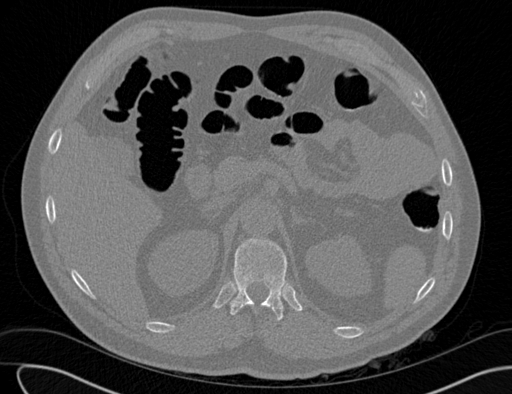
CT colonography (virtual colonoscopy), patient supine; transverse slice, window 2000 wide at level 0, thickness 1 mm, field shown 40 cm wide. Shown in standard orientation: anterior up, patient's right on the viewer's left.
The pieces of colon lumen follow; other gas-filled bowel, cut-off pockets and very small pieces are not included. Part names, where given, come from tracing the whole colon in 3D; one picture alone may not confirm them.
In pixels: boxes by their left, top, right and bottom edges, outlines as x,y pairs in turn, points as (x, y).
Height: about 13 cm above the top of the iliac crests. Colon lumen: 4 pieces.
Hepatic flexure, on the patient's right, at (l=136, t=72, r=190, b=190): 2.8 cm wide, filled with gas. Transverse colon, near the midline, at outline (292,56,298,57,301,60,303,70,296,81,291,81,284,86,290,93,283,96,264,85,264,73,263,72,260,76,260,67,268,59,275,57,279,57,286,63,289,63,289,58): 2.1 cm wide, filled with gas. Transverse colon, on the patient's left, at (l=335, t=74, r=371, b=108): 2.4 cm wide, filled with gas. Descending colon, on the patient's left, at (l=403, t=191, r=438, b=226): 2.3 cm wide, gas-filled; some tagged residue lies along the wall.
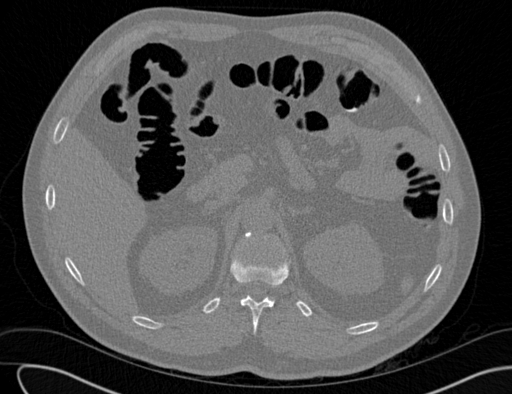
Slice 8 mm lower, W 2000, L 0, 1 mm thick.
The open lumen of the colon shows in 9 places.
Hepatic flexure running into the ascending colon, on the patient's right, at outline (151,87,168,102,174,114,169,124,173,130,169,133,178,140,168,144,170,147,183,147,175,154,183,156,184,162,175,166,177,170,183,170,183,175,173,187,165,192,155,191,153,193,157,198,145,199,139,192,140,174,136,168,136,157,143,155,140,150,145,152,150,149,144,145,156,141,139,140,137,136,140,131,156,130,154,126,142,126,141,119,155,120,159,117,140,114,138,104,143,93): 2.9 cm wide, filled with gas. Transverse colon, near the midline, at (l=257, t=62, r=269, b=85): 0.9 cm wide, gas-filled, no fluid. Transverse colon, near the midline, at (l=273, t=56, r=297, b=90): 1.6 cm wide, no fluid. Transverse colon, on the patient's left, at (l=287, t=80, r=300, b=97): 0.5 cm wide, gas only. Transverse colon, on the patient's left, at (l=303, t=61, r=322, b=95): 1.5 cm wide, gas only. Transverse colon, on the patient's left, at outline (358,72,362,72,370,80,371,85,369,88,369,92,366,100,361,102,357,106,353,105,347,108,343,106,340,97,344,93,343,88,344,89,348,85,355,74): 1.8 cm wide, gas, with bright residue at its wall. Descending colon, on the patient's left, at (l=397, t=153, r=413, b=169): 1.1 cm wide, filled with gas. Descending colon, on the patient's left, at outline (435,182,439,184,438,188,428,188,424,190,430,195,437,195,435,216,415,216,412,212,412,208,405,204,404,199,405,197,416,198,422,193,422,191,417,190,408,192,408,190,416,189,425,185,430,185): 1.7 cm wide, gas-filled, no fluid. Descending colon, on the patient's left, at (l=410, t=175, r=433, b=184): 0.3 cm wide, gas only.
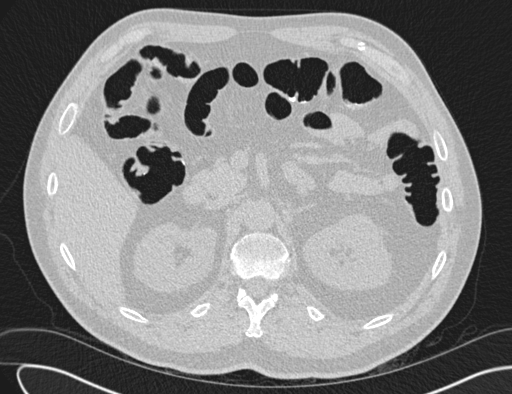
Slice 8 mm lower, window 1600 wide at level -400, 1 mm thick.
6 separate pieces of colon lumen.
Hepatic flexure running into the ascending colon, on the patient's right, at outline (141,147,151,153,157,149,154,147,166,147,172,153,177,152,180,156,172,154,170,158,174,162,179,161,184,167,182,181,179,184,172,183,169,191,151,203,142,200,142,193,131,186,124,175,124,165,131,158,133,162,129,167,129,172,135,170,135,177,148,173,150,166,142,163,137,155): 2.2 cm wide, filled with gas. Hepatic flexure, on the patient's right, at (l=148, t=99, r=158, b=112): 0.7 cm wide, no fluid. Transverse colon, on the patient's left, at (l=264, t=58, r=327, b=101): 2.3 cm wide, gas, with bright residue at its wall. Transverse colon, on the patient's left, at (l=327, t=73, r=334, b=91): 0.6 cm wide, no fluid. Transverse colon, on the patient's left, at (l=341, t=62, r=381, b=102): 2.4 cm wide, no fluid. Descending colon, on the patient's left, at outline (396,133,404,134,415,141,418,148,427,146,432,151,433,159,425,163,435,166,436,171,430,176,438,177,434,185,437,214,431,224,422,224,417,220,413,205,406,199,412,193,405,188,409,188,412,182,404,182,407,173,398,174,393,168,393,163,399,160,403,153,393,157,387,153,389,140): 1.9 cm wide, gas only.